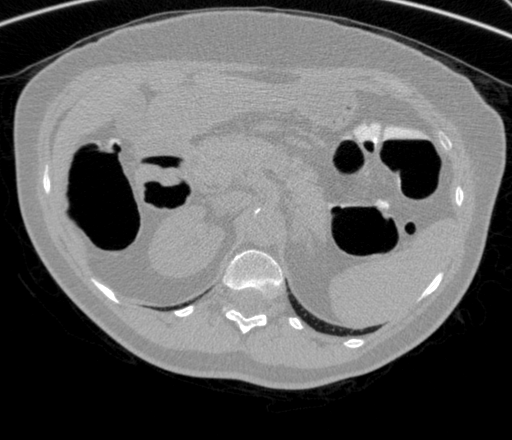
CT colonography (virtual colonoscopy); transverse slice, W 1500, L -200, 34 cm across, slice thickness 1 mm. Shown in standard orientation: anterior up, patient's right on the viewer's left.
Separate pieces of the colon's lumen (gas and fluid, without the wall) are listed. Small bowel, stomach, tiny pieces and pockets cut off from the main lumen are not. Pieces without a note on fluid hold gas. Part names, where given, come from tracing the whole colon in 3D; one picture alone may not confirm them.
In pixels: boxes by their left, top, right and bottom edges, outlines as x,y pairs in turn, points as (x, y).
The fluid lies against the anterior wall of the bowel, so the patient is prone.
Level: about 12 cm above the iliac crests. Colon lumen: 5 pieces.
1. Hepatic flexure, on the patient's right: (l=68, t=145, r=138, b=249); 4.2 cm wide.
2. Descending colon, on the patient's left: (l=332, t=207, r=397, b=254); 3.2 cm wide.
3. Splenic flexure, on the patient's left: (l=334, t=141, r=362, b=171); 1.7 cm wide.
4. Splenic flexure, on the patient's left: (l=362, t=124, r=375, b=150); 0.9 cm wide; fluid fills about 80%, tagged bright, near 320 HU, up to 13 mm deep, fluid at (l=362, t=124, r=375, b=143).
5. Splenic flexure running into the transverse colon, on the patient's left: (l=381, t=127, r=439, b=198); 2.9 cm wide; about 20% fluid, contrast-tagged, about 250 HU, up to 10 mm deep, fluid at (l=381, t=127, r=429, b=141).
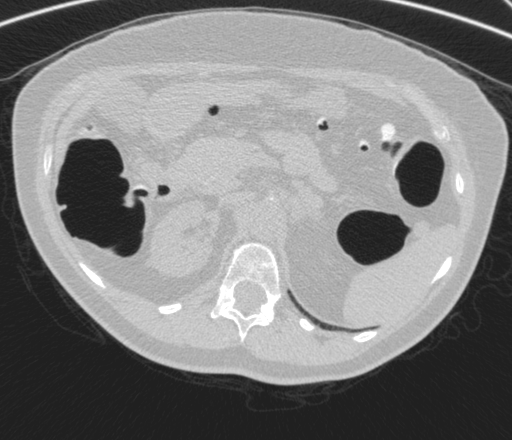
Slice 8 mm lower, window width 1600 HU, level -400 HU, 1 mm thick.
The open lumen of the colon shows in 3 places.
1. Hepatic flexure, on the patient's right: (l=57, t=139, r=144, b=255); 4.1 cm wide.
2. Descending colon, on the patient's left: (l=338, t=211, r=408, b=263); 3.4 cm wide.
3. Splenic flexure running into the transverse colon, on the patient's left: (l=396, t=142, r=442, b=205); 2.9 cm wide.
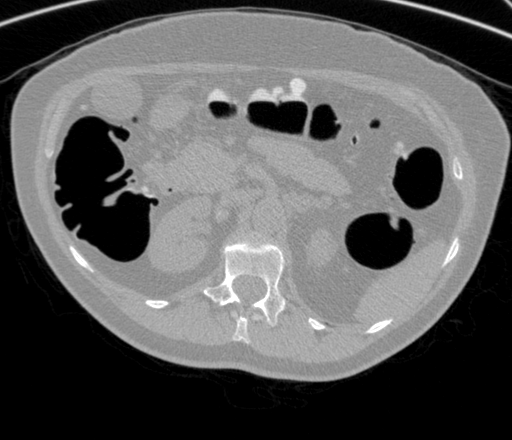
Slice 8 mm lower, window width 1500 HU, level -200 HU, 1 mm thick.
The open lumen of the colon shows in 6 places.
1. Hepatic flexure, on the patient's right: outline (87,117,128,133,124,140,111,128,106,133,121,155,122,166,104,181,113,182,128,170,131,172,123,179,124,185,102,198,101,205,114,206,125,192,157,202,148,204,147,241,132,259,115,259,79,237,81,223,70,229,63,219,63,212,73,203,60,205,56,200,56,191,61,189,56,182,58,157,72,126); 3.6 cm wide.
2. Transverse colon, near the midline: (l=209, t=90, r=229, b=115); 1.3 cm wide; about 50% fluid, tagged (280 HU), up to 10 mm deep, fluid at (l=209, t=90, r=228, b=104).
3. Transverse colon, near the midline: (l=249, t=79, r=306, b=132); 2.6 cm wide; about 35% fluid, tagged bright, near 280 HU, up to 18 mm deep, fluid at (l=250, t=79, r=302, b=104).
4. Transverse colon, on the patient's left: (l=310, t=105, r=339, b=138); 1.5 cm wide.
5. Descending colon, on the patient's left: (l=346, t=214, r=411, b=268); 3.2 cm wide.
6. Transverse colon near the splenic flexure, on the patient's left: (l=394, t=148, r=442, b=207); 3.1 cm wide.